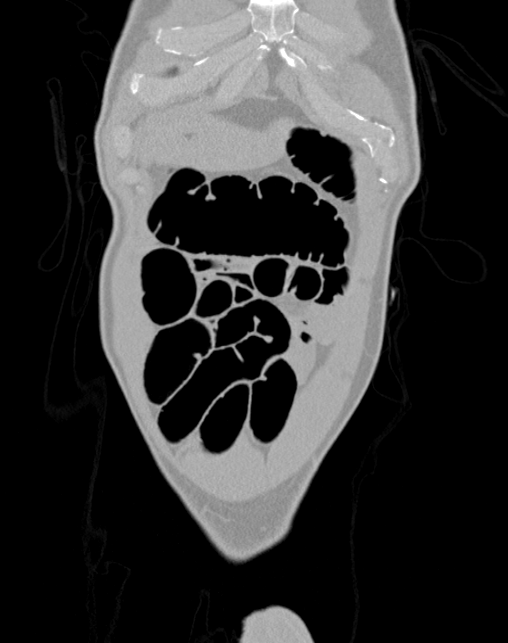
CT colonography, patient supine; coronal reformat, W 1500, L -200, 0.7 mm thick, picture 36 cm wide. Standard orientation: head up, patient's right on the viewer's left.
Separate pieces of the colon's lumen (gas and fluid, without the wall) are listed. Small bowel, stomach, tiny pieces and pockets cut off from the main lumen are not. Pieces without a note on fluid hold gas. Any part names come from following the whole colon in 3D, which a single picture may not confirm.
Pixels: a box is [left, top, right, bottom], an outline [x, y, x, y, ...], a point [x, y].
The open lumen of the colon shows in 3 places.
Cecum, on the patient's right, at [142, 249, 195, 323]: 3.5 cm wide. Transverse colon near the hepatic flexure, across the midline, at [148, 168, 347, 266]: 4.5 cm wide. Transverse colon, on the patient's left, at outline [296, 129, 314, 130, 321, 137, 328, 135, 348, 148, 353, 178, 352, 197, 343, 199, 344, 195, 336, 196, 322, 186, 333, 177, 332, 174, 316, 182, 310, 177, 309, 171, 304, 172, 294, 165, 292, 158, 296, 155, 288, 153, 287, 142]: 2.8 cm wide.